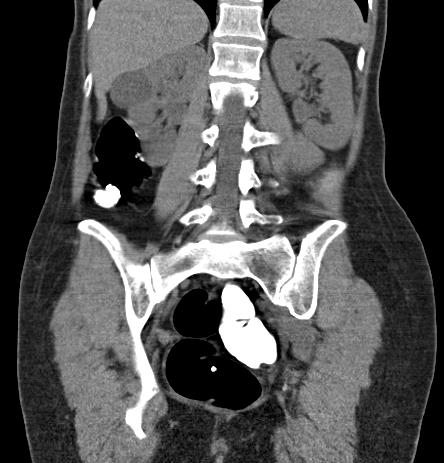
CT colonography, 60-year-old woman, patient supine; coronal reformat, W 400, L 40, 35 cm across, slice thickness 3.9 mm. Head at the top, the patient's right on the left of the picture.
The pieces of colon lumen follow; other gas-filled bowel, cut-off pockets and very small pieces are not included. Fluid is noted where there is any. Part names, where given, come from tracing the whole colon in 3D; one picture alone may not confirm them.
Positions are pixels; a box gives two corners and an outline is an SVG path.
5 separate pieces of colon lumen.
Hepatic flexure running into the ascending colon, on the patient's right, at outline M114 120L124 122L131 130L141 157L137 160L146 173L133 177L131 174L124 175L126 169L103 171L95 168L97 144L103 131Z: 3.0 cm wide, almost all gas. Ascending colon near the hepatic flexure, on the patient's right, at outline M121 181L120 183H123L120 185L119 189L123 194H121L114 202L107 205L101 203L98 200L97 192H104L105 186L108 182H115L114 184L116 186L117 182Z: 1.4 cm wide, filled with fluid, tagged (1410 HU). Rectum, near the midline, at outline M184 340L201 341L207 345L209 349L197 356L200 363L222 360L246 371L257 382L258 394L245 405L234 408L220 405L213 395L193 397L176 390L168 378L167 365L172 349Z: 3.1 cm wide. Sigmoid colon, near the midline, at x1=175 y1=291 x2=217 y2=335: 2.6 cm wide. Sigmoid colon, near the midline, at outline M227 286L240 288L253 306L251 317L239 318L236 321L249 324L258 321L272 337L275 344L273 362L260 363L253 367L248 358L241 359L238 351L232 352L226 347L220 328L226 313L221 296Z: 2.7 cm wide, fluid-filled, almost no gas, tagged bright, near 1050 HU.